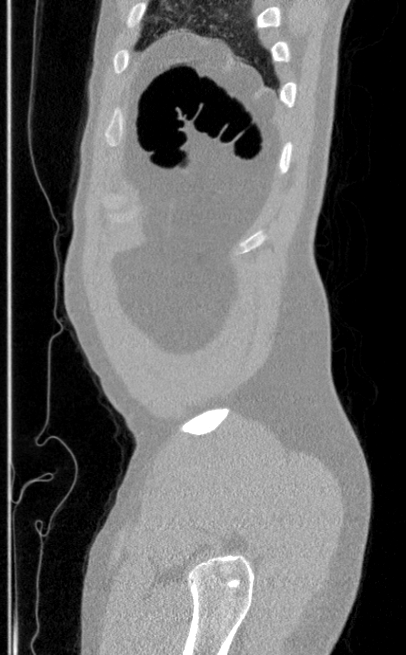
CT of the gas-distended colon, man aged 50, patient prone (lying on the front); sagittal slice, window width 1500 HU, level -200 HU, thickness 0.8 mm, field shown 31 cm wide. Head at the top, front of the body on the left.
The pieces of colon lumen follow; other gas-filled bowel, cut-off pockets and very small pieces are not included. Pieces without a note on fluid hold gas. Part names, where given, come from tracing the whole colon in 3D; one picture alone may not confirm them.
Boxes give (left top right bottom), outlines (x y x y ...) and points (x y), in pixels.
The plane lies 12 cm left of the midline. Colon lumen: one piece.
| Part | Place | Width |
| --- | --- | --- |
| stretch from the descending colon to the transverse colon | outline (179 67 190 68 199 78 213 81 248 114 260 139 253 156 241 157 235 151 235 143 247 127 229 141 221 140 228 122 214 137 197 129 194 123 204 105 200 102 191 119 180 107 174 108 176 119 183 123 176 129 185 137 178 147 183 158 172 166 151 159 155 151 145 149 139 140 140 99 155 78) | 3.0 cm |